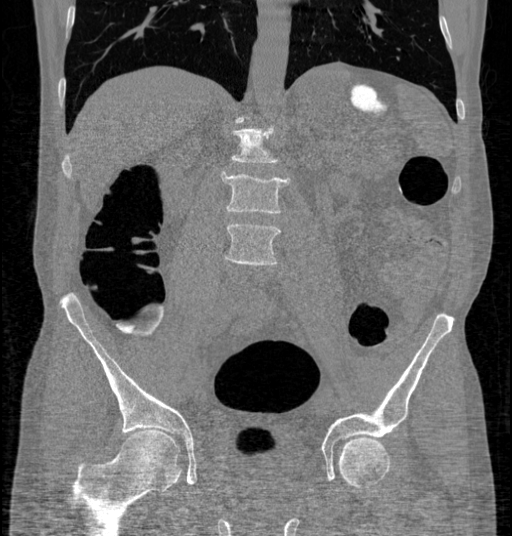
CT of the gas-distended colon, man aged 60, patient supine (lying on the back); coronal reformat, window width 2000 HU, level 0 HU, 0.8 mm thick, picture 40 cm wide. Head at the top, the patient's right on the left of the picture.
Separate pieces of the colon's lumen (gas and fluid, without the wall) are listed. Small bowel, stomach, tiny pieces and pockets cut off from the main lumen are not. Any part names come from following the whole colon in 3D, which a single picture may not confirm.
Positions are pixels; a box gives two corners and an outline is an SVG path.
The open lumen of the colon shows in 7 places.
Hepatic flexure running into the ascending colon, on the patient's right, at x1=80 y1=165 x2=164 y2=319: 4.2 cm wide, filled with gas. Ascending colon, on the patient's right, at outline M157 307L161 308V317L158 324L150 332H126L121 330L117 326V324L121 321L133 319L142 313L145 314V312Z: 1.5 cm wide, both gas and fluid. Sigmoid colon near the rectum, across the midline, at x1=215 y1=341 x2=319 y2=412: 5.6 cm wide, filled with gas. Rectum, near the midline, at x1=238 y1=428 x2=273 y2=451: 1.7 cm wide, gas only. Junction of the sigmoid and descending colon, on the patient's left, at x1=349 y1=304 x2=388 y2=345: 2.6 cm wide, filled with gas. Descending colon running into the left colic (splenic) flexure, on the patient's left, at x1=350 y1=84 x2=385 y2=113: 1.9 cm wide, filled with fluid, contrast-tagged, about 990 HU. Descending colon, on the patient's left, at x1=399 y1=157 x2=447 y2=204: 3.5 cm wide, gas-filled, no fluid.